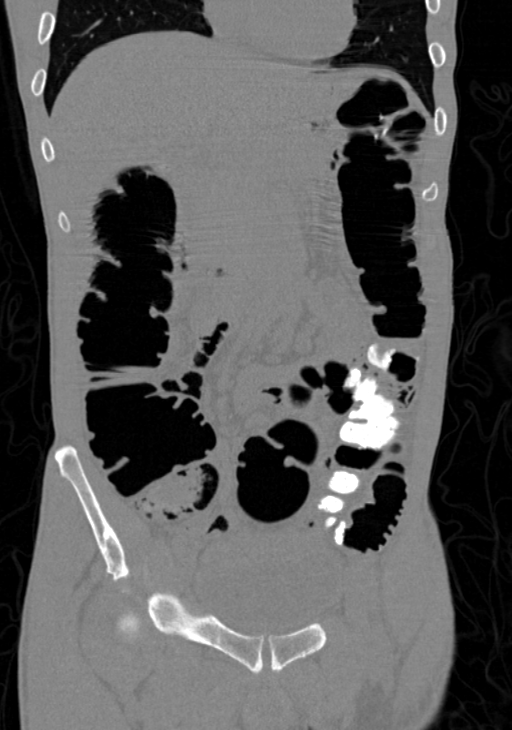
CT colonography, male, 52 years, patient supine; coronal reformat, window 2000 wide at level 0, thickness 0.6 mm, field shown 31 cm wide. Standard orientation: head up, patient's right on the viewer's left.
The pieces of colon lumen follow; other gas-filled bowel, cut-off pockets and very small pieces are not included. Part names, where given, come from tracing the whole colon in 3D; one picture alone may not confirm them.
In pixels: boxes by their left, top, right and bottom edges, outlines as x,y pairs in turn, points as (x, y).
Colon lumen: 13 pieces.
1. Ascending colon near the right colic (hepatic) flexure, on the patient's right: (l=78, t=169, r=174, b=371); 4.0 cm wide; gas only.
2. Cecum near the ascending colon, on the patient's right: outline (142,383,155,388,143,396,145,399,175,396,173,409,186,399,192,400,197,408,190,416,202,416,199,425,210,426,215,442,211,449,203,451,203,457,175,463,163,475,125,496,109,476,130,459,122,455,111,466,104,467,104,460,94,454,90,442,96,434,89,429,86,398,90,391); 4.1 cm wide; gas-filled, no fluid.
3. Cecum, on the patient's right: outline (204,464,208,464,214,469,216,472,217,479,212,496,205,504,205,506,199,509,195,506,195,504,202,500,203,490,205,488,204,482,211,481,213,479,210,473,204,472,204,469,201,467,201,465); 0.7 cm wide; gas only.
4. Sigmoid colon, near the midline: (l=237, t=420, r=316, b=520); 3.6 cm wide; filled with gas.
5. Sigmoid colon, on the patient's left: (l=291, t=386, r=308, b=399); 0.8 cm wide; filled with gas.
6. Sigmoid colon, on the patient's left: outline (329,362,344,366,347,375,357,368,363,379,374,379,376,393,393,405,391,415,398,421,395,433,376,451,379,454,368,467,341,464,335,455,340,446,358,447,342,440,340,431,346,422,366,421,350,416,360,408,362,401,352,399,345,411,338,412,328,402,333,390,324,382,321,386,312,386,302,376,302,370,310,368,323,379); 1.9 cm wide; fluid fills about 60%, tagged bright, near 1240 HU, fluid at (l=340, t=369, r=398, b=451).
7. Sigmoid colon, on the patient's left: (l=329, t=472, r=358, b=493); 1.3 cm wide; fluid-filled, almost no gas, contrast-tagged, about 1380 HU.
8. Left colic (splenic) flexure, on the patient's left: outline (368,81,376,81,378,85,388,82,396,83,403,91,407,105,387,114,382,114,380,111,377,116,380,124,341,123,337,116,339,108,353,98,362,88,361,86); 1.9 cm wide; gas-filled, no fluid.
9. Transverse colon near the left colic (splenic) flexure, on the patient's left: outline (355,134,379,139,394,153,384,158,403,160,410,171,408,181,392,187,409,189,414,205,411,226,397,226,401,232,395,235,400,242,411,240,415,249,406,261,418,272,415,295,424,306,415,337,378,333,373,317,385,314,387,306,365,295,360,283,365,269,354,264,347,245,338,175,351,162,344,150); 3.7 cm wide; filled with gas.
10. Sigmoid colon, on the patient's left: outline (387,475,401,478,405,485,405,497,397,510,399,514,393,516,396,523,387,525,390,533,384,531,381,534,384,543,379,543,377,549,367,546,364,550,345,544,346,531,354,523,353,512,361,510,366,504,376,503,374,482,378,476); 2.0 cm wide; gas-filled; some tagged residue lies along the wall.
11. Transverse colon, on the patient's left: (l=377, t=352, r=390, b=367); 0.7 cm wide; fluid-filled, almost no gas, tagged bright, near 930 HU.
12. Transverse colon, on the patient's left: (l=390, t=353, r=414, b=381); 1.2 cm wide; gas, with bright residue at its wall.
13. Left colic (splenic) flexure, on the patient's left: outline (411,112,416,112,424,120,423,127,405,128,400,129,398,132,396,132,394,129,391,129,394,121,400,119,401,117,409,115); 0.9 cm wide; no fluid.